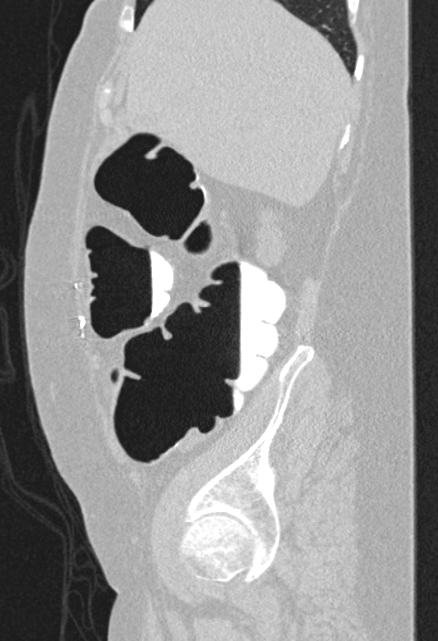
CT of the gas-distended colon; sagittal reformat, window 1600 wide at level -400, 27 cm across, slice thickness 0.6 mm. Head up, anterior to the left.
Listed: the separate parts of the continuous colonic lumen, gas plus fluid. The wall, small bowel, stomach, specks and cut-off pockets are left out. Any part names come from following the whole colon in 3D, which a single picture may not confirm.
Pixels: a box is [left, top, right, bottom], an outline [x, y, x, y, ...], a point [x, y].
The fluid lies against the posterior wall of the bowel, so the patient is supine (lying on the back).
The plane lies 8 cm right of the midline. Colon lumen: 4 pieces.
1. Colon: [86, 226, 172, 337]; 4.3 cm wide; about 15% fluid, tagged bright, near 970 HU, up to 16 mm deep, fluid at [147, 252, 172, 318].
2. Colon: outline [137, 134, 150, 134, 158, 139, 143, 155, 145, 159, 156, 159, 158, 152, 168, 147, 191, 165, 194, 178, 188, 187, 200, 189, 203, 201, 178, 238, 148, 232, 129, 210, 103, 199, 96, 190, 100, 166]; 4.1 cm wide; gas-filled; some tagged residue lies along the wall.
3. Colon: outline [234, 262, 255, 267, 282, 290, 284, 307, 273, 324, 277, 343, 265, 358, 265, 370, 259, 379, 223, 379, 231, 389, 249, 388, 241, 392, 235, 414, 214, 415, 207, 431, 190, 426, 157, 457, 137, 460, 115, 428, 125, 377, 142, 376, 125, 366, 126, 344, 157, 328, 164, 340, 171, 339, 168, 317, 183, 303, 194, 313, 210, 307, 202, 290, 222, 284, 212, 277, 214, 271]; 5.2 cm wide; 25% of it is fluid, tagged bright, near 970 HU, up to 30 mm deep, fluid at [237, 265, 284, 379] and [231, 388, 249, 412].
4. Colon: [186, 223, 209, 251]; 1.2 cm wide; no fluid.